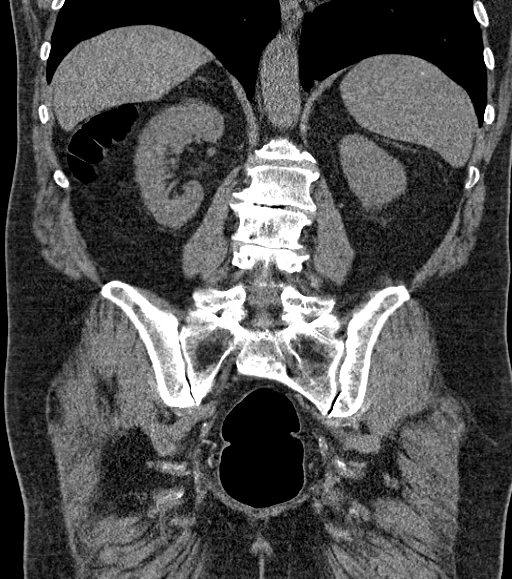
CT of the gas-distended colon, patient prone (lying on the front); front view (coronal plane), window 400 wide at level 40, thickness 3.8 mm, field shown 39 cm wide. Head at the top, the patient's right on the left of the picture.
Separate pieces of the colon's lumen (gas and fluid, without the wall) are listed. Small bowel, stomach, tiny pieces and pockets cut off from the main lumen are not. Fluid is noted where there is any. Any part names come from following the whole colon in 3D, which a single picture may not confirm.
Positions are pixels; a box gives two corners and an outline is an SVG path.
3 separate pieces of colon lumen.
| Part | Side | Place | Width |
| --- | --- | --- | --- |
| colonic loop | on the patient's right | outline M115 110L120 113L128 125L126 128L122 127L121 136L114 137L107 128L109 143L103 144L87 131L85 132L86 136L99 150L100 156L97 160H86L70 150L74 137L79 130L82 131L84 129V125L97 116Z | 1.5 cm |
| colonic loop | on the patient's right | outline M70 158L78 160L87 165L91 171L90 176L87 178H80L77 176L76 172L70 163Z | 1.1 cm |
| colonic loop | near the midline | x1=221 y1=390 x2=301 y2=505 | 5.7 cm |